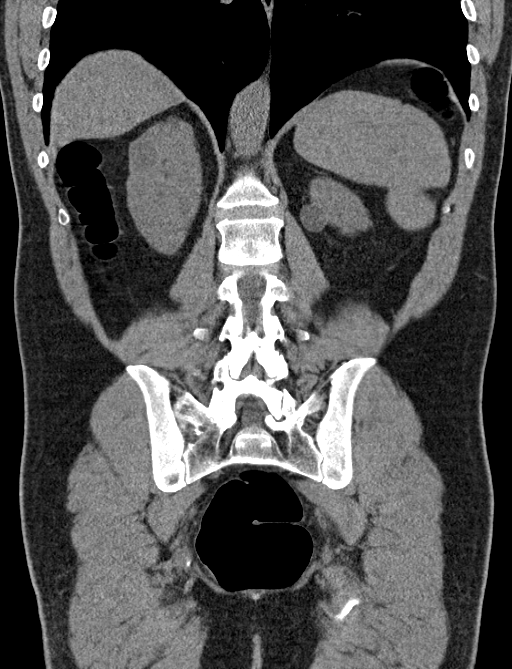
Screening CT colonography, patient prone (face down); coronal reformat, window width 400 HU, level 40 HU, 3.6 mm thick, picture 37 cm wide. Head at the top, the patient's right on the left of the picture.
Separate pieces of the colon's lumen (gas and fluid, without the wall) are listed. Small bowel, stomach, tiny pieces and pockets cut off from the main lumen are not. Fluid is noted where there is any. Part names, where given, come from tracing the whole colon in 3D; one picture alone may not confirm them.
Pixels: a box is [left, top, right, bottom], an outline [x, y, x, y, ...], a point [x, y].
The open lumen of the colon shows in 4 places.
1. Hepatic flexure running into the ascending colon, on the patient's right: outline [76, 143, 86, 145, 98, 156, 93, 168, 102, 178, 116, 233, 110, 239, 95, 242, 89, 239, 87, 230, 94, 224, 85, 223, 81, 218, 89, 212, 87, 209, 81, 211, 70, 197, 73, 188, 86, 185, 67, 184, 59, 172, 60, 153, 65, 147]; 2.6 cm wide.
2. Ascending colon, on the patient's right: [97, 246, 111, 255]; 0.7 cm wide.
3. Rectum, across the midline: [197, 473, 311, 588]; 4.6 cm wide.
4. Descending colon near the splenic flexure, on the patient's left: [415, 71, 444, 98]; 1.6 cm wide.